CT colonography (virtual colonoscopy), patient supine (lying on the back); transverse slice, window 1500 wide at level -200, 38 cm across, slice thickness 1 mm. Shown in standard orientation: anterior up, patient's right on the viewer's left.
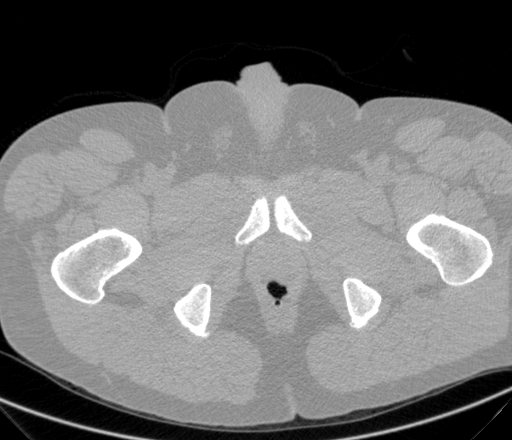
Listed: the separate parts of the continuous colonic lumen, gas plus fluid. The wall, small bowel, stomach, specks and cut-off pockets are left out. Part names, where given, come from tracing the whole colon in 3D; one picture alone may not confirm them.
Boxes give (left top right bottom), outlines (x y x y ...) and points (x y), in pixels.
The slice lies about 18 cm below the top of the iliac crests. The open lumen of the colon shows in one place.
1. Rectum: (268 284 285 297); 0.7 cm wide; gas only.